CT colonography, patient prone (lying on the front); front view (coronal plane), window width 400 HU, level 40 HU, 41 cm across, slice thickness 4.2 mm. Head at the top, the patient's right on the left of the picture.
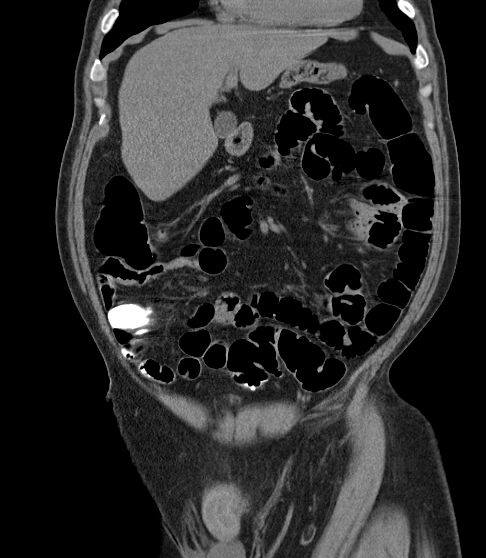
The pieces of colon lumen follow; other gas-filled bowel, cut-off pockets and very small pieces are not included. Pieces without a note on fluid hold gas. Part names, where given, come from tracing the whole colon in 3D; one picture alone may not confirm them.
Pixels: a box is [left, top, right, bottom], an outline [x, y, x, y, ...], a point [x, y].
The open lumen of the colon shows in 6 places.
1. Transverse colon, on the patient's right: outline [117, 178, 125, 180, 132, 187, 138, 200, 141, 217, 137, 222, 145, 230, 149, 255, 148, 263, 141, 268, 130, 264, 126, 257, 118, 253, 102, 251, 96, 242, 95, 234, 103, 210, 112, 205, 105, 203, 107, 189]; 3.6 cm wide.
2. Cecum, on the patient's right: [109, 305, 144, 327]; 1.9 cm wide; fluid-filled, almost no gas, contrast-tagged, about 1110 HU.
3. Sigmoid colon, near the midline: outline [261, 329, 271, 331, 272, 340, 267, 337, 266, 342, 274, 352, 273, 358, 276, 365, 273, 368, 279, 374, 276, 375, 259, 360, 252, 358, 250, 360, 252, 366, 262, 372, 263, 377, 257, 380, 256, 385, 249, 385, 248, 381, 240, 379, 246, 375, 244, 369, 229, 368, 229, 353, 234, 343, 241, 340, 259, 349, 261, 346, 252, 337, 252, 334]; 2.0 cm wide; gas, with bright residue at its wall.
4. Sigmoid colon, on the patient's left: outline [283, 331, 292, 333, 297, 341, 303, 337, 321, 352, 322, 359, 315, 367, 317, 374, 323, 373, 328, 361, 336, 360, 343, 366, 340, 377, 334, 383, 324, 387, 305, 388, 303, 386, 305, 382, 297, 375, 298, 365, 289, 368, 281, 355, 279, 342]; 2.1 cm wide.
5. Descending colon running into the left colic (splenic) flexure, on the patient's left: outline [364, 77, 387, 84, 407, 114, 408, 129, 385, 137, 373, 122, 370, 114, 371, 105, 367, 100, 360, 103, 363, 111, 360, 112, 354, 108, 351, 102, 354, 86]; 2.8 cm wide.
6. Descending colon near the left colic (splenic) flexure, on the patient's left: [389, 134, 433, 193]; 3.0 cm wide.